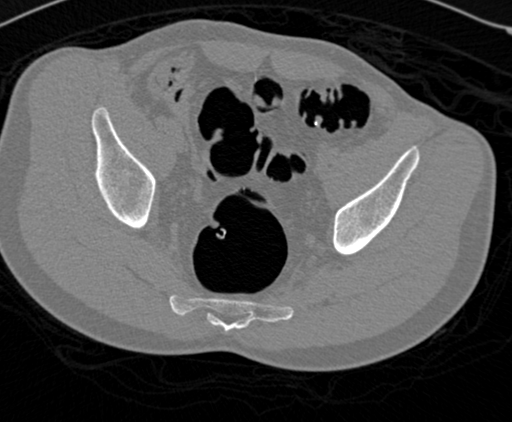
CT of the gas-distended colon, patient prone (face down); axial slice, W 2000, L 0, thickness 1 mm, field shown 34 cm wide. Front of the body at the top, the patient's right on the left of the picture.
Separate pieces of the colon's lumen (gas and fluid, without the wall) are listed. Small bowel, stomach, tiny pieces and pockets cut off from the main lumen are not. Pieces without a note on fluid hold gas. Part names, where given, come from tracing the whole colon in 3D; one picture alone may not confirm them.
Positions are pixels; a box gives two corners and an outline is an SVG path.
Level: about 12 cm below the iliac crests. 6 separate pieces of colon lumen.
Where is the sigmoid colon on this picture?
On the patient's right, x1=198 y1=87 x2=258 y2=175, 2.5 cm wide; near the midline, outline M266 78L277 84L281 90V96L275 93L271 98L269 104L258 93L255 92V84L259 80Z, 1.2 cm wide; near the midline, x1=257 y1=138 x2=270 y2=169, 0.6 cm wide; near the midline, x1=267 y1=154 x2=304 y2=180, 1.4 cm wide; on the patient's left, outline M342 85H350L368 98V114L364 123L357 126V121L351 119L349 126L345 127V120L339 117L337 128L329 131L325 126H321L324 119L321 114L317 113L313 117V126L309 125L306 122L307 112L304 110L300 114L302 93L306 90L303 95L306 99L313 91L319 96L318 99L322 104L329 102L332 105L335 102V91L338 101L343 97Z, 1.9 cm wide.
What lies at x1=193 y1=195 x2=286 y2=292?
Rectosigmoid region, 5.0 cm wide.